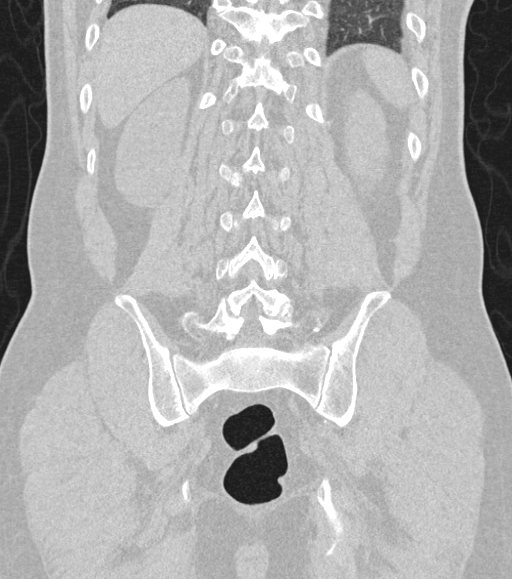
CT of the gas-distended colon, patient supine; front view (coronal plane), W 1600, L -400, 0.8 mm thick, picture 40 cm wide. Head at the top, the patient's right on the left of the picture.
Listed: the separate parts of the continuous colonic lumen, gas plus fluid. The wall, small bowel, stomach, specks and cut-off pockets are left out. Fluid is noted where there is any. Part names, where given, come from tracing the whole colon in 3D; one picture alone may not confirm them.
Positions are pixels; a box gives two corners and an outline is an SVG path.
The open lumen of the colon shows in 2 places.
1. Upper rectum or lowest sigmoid colon, near the midline: x1=223 y1=405 x2=273 y2=449; 2.5 cm wide.
2. Rectum, near the midline: x1=224 y1=436 x2=286 y2=503; 3.8 cm wide.